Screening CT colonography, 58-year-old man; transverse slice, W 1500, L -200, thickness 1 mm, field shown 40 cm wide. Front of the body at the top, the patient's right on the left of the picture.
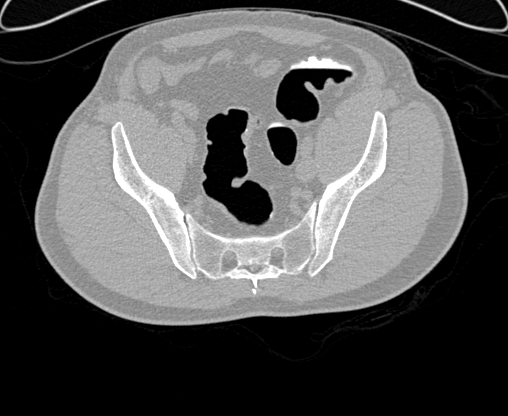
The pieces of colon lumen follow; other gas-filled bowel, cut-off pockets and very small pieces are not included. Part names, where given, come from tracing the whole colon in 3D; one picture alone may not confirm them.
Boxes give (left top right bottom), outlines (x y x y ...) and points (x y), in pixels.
Patient prone (face down): fluid settles along the anterior wall.
The slice lies about 9 cm below the iliac crests. The open lumen of the colon shows in 3 places.
1. Rectum near the sigmoid colon, near the midline: outline (231 109 244 111 247 118 239 135 244 145 242 154 246 172 234 176 230 186 239 188 246 181 256 183 266 191 271 204 268 217 257 224 238 219 221 201 208 195 203 185 207 178 204 166 208 145 213 143 207 136 207 124 218 114 226 116); 3.0 cm wide; gas-filled; some tagged residue lies along the wall.
2. Sigmoid colon, near the midline: (268 127 296 164); 2.0 cm wide; gas-filled; some tagged residue lies along the wall.
3. Sigmoid colon, on the patient's left: outline (309 57 328 58 346 65 350 68 350 75 338 82 329 76 324 80 322 88 317 88 309 80 305 80 303 86 317 103 316 115 303 121 287 118 277 107 280 84 293 65); 2.6 cm wide; fluid fills about 20%, tagged (710 HU), up to 12 mm deep, fluid at (291 57 350 71).